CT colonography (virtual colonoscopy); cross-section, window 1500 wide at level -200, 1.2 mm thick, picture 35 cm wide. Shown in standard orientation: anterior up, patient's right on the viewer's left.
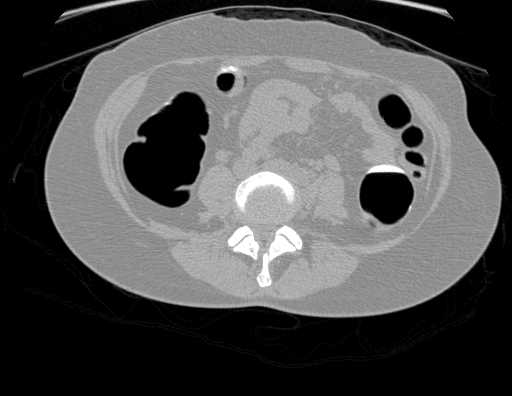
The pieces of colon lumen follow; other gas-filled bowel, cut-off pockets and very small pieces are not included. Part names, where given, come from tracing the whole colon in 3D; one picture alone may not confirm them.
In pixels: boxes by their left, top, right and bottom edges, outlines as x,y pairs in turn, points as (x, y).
Position: prone, as the fluid layers on the anterior side.
The slice lies about 1 cm above the top of the iliac crests. The open lumen of the colon shows in 2 places.
1. Ascending colon near the cecum, on the patient's right: (l=124, t=92, r=207, b=206); 4.0 cm wide; gas only.
2. Descending colon, on the patient's left: (l=360, t=165, r=412, b=223); 3.5 cm wide; about 10% fluid, tagged (1000 HU), up to 7 mm deep, fluid at (l=368, t=165, r=403, b=174).